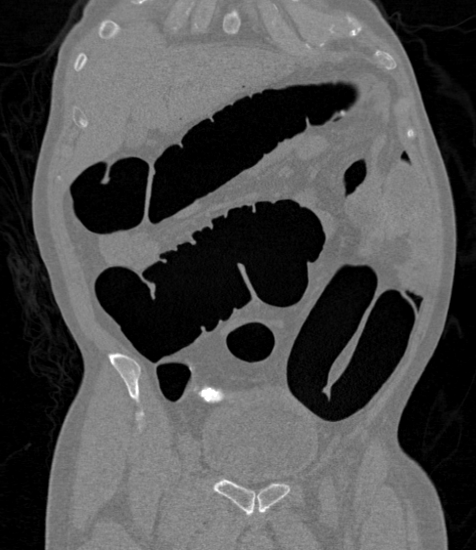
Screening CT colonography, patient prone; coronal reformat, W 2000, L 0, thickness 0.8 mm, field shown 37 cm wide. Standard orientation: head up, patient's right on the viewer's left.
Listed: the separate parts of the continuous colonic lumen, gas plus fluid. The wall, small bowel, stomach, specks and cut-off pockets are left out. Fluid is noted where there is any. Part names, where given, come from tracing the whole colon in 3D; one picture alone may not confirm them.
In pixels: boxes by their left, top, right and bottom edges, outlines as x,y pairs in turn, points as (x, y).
Colon lumen: 6 pieces.
| Part | Side | Place | Width |
| --- | --- | --- | --- |
| colon | on the patient's right | (l=71, t=158, r=148, b=233) | 3.8 cm |
| colon | across the midline | outline (281,200,290,200,311,211,324,235,317,257,305,263,307,283,297,301,281,306,261,299,245,265,237,261,250,298,240,307,234,306,228,317,219,319,211,330,201,325,200,333,191,342,155,362,134,346,101,305,95,285,106,269,122,267,134,272,154,300,156,284,146,279,143,272,159,261,166,263,161,254,176,252,178,245,185,243,194,246,194,232,206,227,211,230,212,220,226,218,231,209,246,206,255,213,256,203,274,204) | 6.2 cm |
| colon | across the midline | outline (323,84,347,85,354,90,354,99,347,108,336,110,320,124,312,124,306,116,303,130,278,140,253,165,174,213,151,221,154,165,168,147,178,145,182,149,183,137,194,126,206,119,213,123,213,116,227,105,264,90) | 4.7 cm |
| colon | on the patient's right | (l=157, t=364, r=190, b=400) | 2.2 cm |
| colon | near the midline | (l=227, t=323, r=273, b=362) | 3.0 cm |
| colon | on the patient's left | outline (344,266,369,267,375,274,376,285,354,332,329,367,320,391,328,401,332,386,348,367,369,315,383,293,398,292,412,308,413,323,398,362,367,402,351,414,331,420,313,412,292,392,287,369,294,343,311,310) | 3.7 cm |